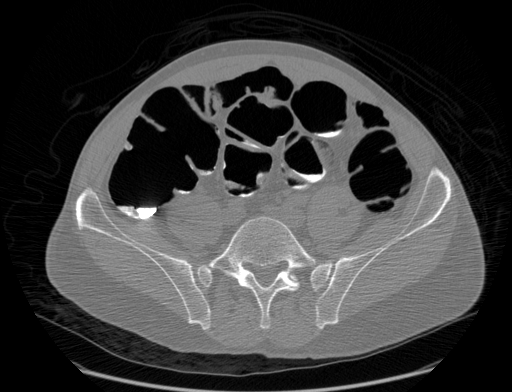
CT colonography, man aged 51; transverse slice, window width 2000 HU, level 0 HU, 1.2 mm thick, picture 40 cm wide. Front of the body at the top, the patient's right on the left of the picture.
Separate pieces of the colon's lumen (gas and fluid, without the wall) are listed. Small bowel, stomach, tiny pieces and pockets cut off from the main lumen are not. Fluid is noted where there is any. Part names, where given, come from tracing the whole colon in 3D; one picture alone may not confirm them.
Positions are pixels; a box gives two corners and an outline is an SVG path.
The fluid lies against the posterior wall of the bowel, so the patient is supine.
Height: about 4 cm below the iliac crests. The open lumen of the colon shows in 7 places.
Cecum near the ascending colon, on the patient's right, at outline M169 87L176 89L196 115L212 127L219 140L216 159L212 168L204 169L197 167L186 153L184 160L197 178L193 187L186 190L174 186L172 196L161 204L150 197L139 200V207L155 211L146 219L132 217L121 211L112 198V171L120 154L134 147L128 136L138 117L159 132L166 130L142 108L155 92Z: 4.4 cm wide, 5% of it is fluid, contrast-tagged, about 2110 HU, up to 12 mm deep, fluid at x1=117 y1=204 x2=155 y2=219. Sigmoid colon, near the midline, at outline M228 145L251 153H266L270 156L271 162L268 170L259 169L255 175L254 189L251 186H246L225 177L224 170L227 166L225 151Z: 2.5 cm wide, gas-filled; some tagged residue lies along the wall. Sigmoid colon, near the midline, at outline M250 96L255 97L258 104H263L270 109H278L283 106L292 117L291 126L283 134L277 135L270 145L249 136L227 121L230 113L235 108L238 109L241 106L240 103Z: 2.7 cm wide. Sigmoid colon, on the patient's left, at outline M302 137L309 142L321 165V172L318 174L321 175L323 169L325 171L320 179L313 182L308 181L293 170L291 171L293 170L300 174L304 173L291 167L285 159L286 151Z: 2.2 cm wide, 15% of it is fluid, tagged (1050 HU), up to 8 mm deep, fluid at x1=300 y1=173 x2=324 y2=182. Sigmoid colon, on the patient's left, at x1=291 y1=81 x2=345 y2=137: 3.7 cm wide, fluid fills about 5%, tagged bright, near 1030 HU, up to 7 mm deep, fluid at x1=317 y1=129 x2=339 y2=137. Sigmoid-descending junction, on the patient's left, at x1=348 y1=131 x2=410 y2=200: 3.2 cm wide. Sigmoid-descending junction, on the patient's left, at x1=368 y1=201 x2=393 y2=211: 0.7 cm wide.